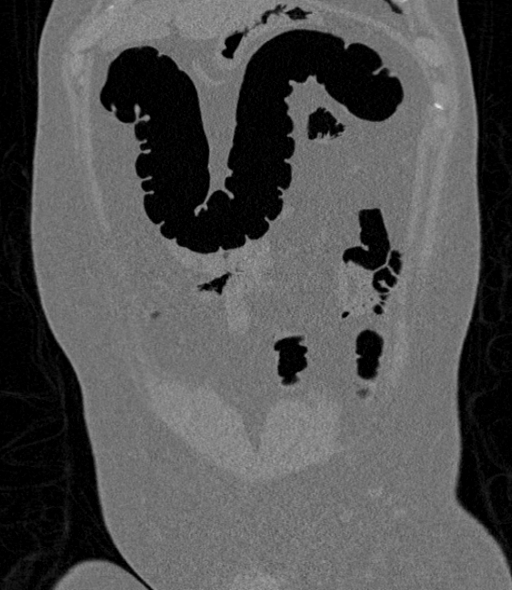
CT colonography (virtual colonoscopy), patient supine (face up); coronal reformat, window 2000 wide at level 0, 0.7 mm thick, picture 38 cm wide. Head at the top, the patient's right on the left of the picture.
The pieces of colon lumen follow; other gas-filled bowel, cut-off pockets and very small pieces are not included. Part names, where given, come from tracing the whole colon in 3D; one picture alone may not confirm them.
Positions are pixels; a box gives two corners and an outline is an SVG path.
The open lumen of the colon shows in 3 places.
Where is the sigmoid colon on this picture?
Near the midline, x1=275 y1=338 x2=306 y2=382, 1.8 cm wide, no fluid; on the patient's left, x1=356 y1=330 x2=381 y2=378, 1.8 cm wide, gas-filled, no fluid.
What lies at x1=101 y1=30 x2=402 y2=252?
Transverse colon running into the hepatic flexure, 4.3 cm wide, filled with gas.